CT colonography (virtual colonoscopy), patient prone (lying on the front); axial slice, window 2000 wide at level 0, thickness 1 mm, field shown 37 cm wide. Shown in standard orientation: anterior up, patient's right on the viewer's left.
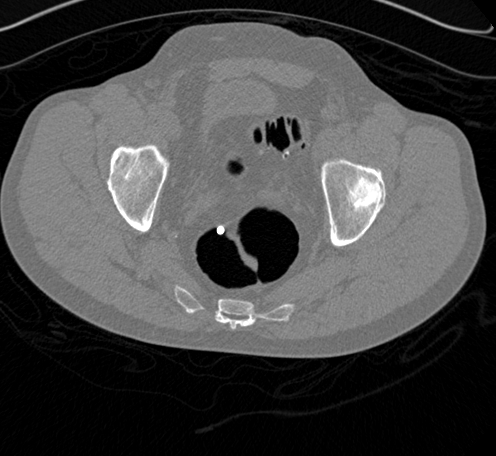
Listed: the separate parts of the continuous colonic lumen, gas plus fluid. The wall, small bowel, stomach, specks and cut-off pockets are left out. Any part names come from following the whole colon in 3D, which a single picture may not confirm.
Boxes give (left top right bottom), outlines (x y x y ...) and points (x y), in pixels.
The slice lies about 11 cm below the top of the iliac crests. Colon lumen: 4 pieces.
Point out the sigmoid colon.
Near the midline, (230 162 242 172), 0.6 cm wide, filled with gas; on the patient's left, outline (281 117 283 120 284 130 288 138 288 145 281 150 277 148 275 145 273 145 271 141 267 141 266 130 266 123 269 129 272 123 274 128 276 129 278 124 277 120), 1.2 cm wide, gas only; on the patient's left, (292 120 299 139), 0.4 cm wide, no fluid.
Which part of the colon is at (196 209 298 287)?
Rectum near the sigmoid colon, 3.7 cm wide, gas-filled, no fluid.
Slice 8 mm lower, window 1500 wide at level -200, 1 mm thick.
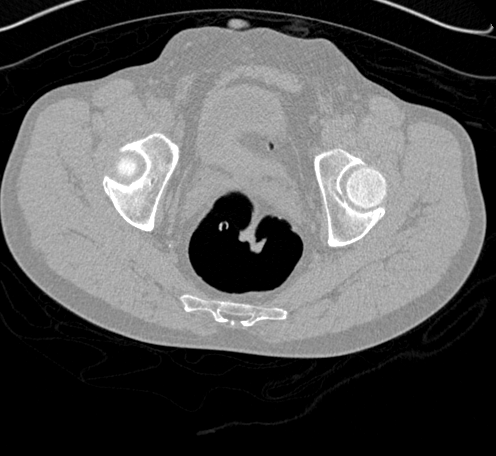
One piece of colon lumen.
1. Rectum, across the midline: outline (231 193 244 196 251 205 249 221 237 235 240 242 248 243 251 252 260 253 267 241 266 237 256 240 258 225 267 216 285 221 301 241 301 254 293 268 272 289 221 290 205 281 191 263 189 245 193 233 216 201); 4.0 cm wide; no fluid.
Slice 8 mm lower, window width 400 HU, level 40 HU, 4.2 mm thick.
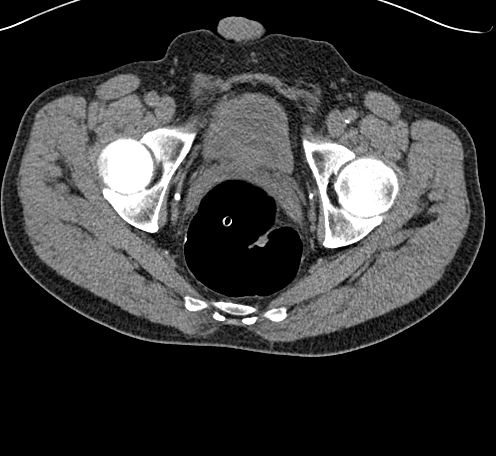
One piece of colon lumen.
1. Rectum, across the midline: (186 183 300 295); 4.6 cm wide; gas only.